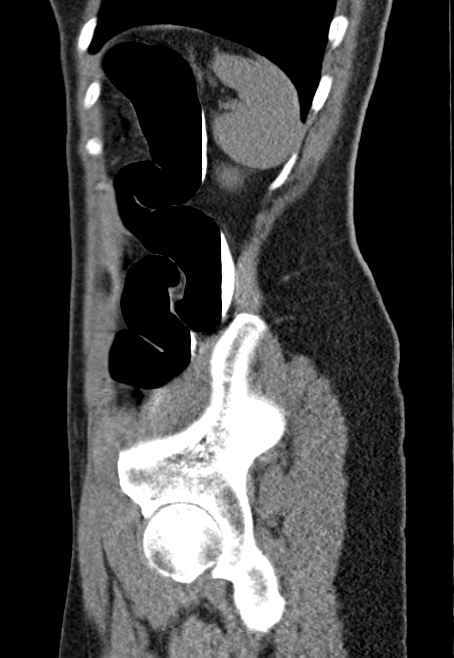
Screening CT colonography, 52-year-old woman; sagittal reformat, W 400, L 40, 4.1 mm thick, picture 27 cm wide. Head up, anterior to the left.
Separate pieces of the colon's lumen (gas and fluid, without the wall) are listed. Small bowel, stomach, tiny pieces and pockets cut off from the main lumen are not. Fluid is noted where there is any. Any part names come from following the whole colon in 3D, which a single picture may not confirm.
Boxes give (left top right bottom), outlines (x y x y ...) and points (x y), in pixels.
Position: supine (lying on the back), as the fluid layers on the back side.
The plane lies 8 cm left of the midline. 2 separate pieces of colon lumen.
1. Colon: outline (130 45 162 48 180 57 190 72 203 115 206 166 203 181 196 189 183 201 160 205 145 204 132 190 129 196 135 207 148 216 159 210 186 208 202 214 222 232 232 263 232 291 223 316 204 328 191 327 178 312 178 304 186 297 185 270 170 254 148 246 124 213 117 183 119 173 142 162 148 162 159 172 164 168 152 155 134 102 109 69 113 53); 3.8 cm wide; 5% of it is fluid, tagged (890 HU), up to 9 mm deep, fluid at (200 127 206 179) and (219 232 233 317).
2. Colon: outline (154 257 165 259 176 270 175 282 164 288 167 312 193 334 194 344 191 359 160 383 145 387 117 379 112 360 117 337 124 330 159 354 167 353 161 344 130 327 123 310 131 270); 2.7 cm wide; under 5% fluid, contrast-tagged, about 290 HU, up to 4 mm deep, fluid at (188 333 194 359).